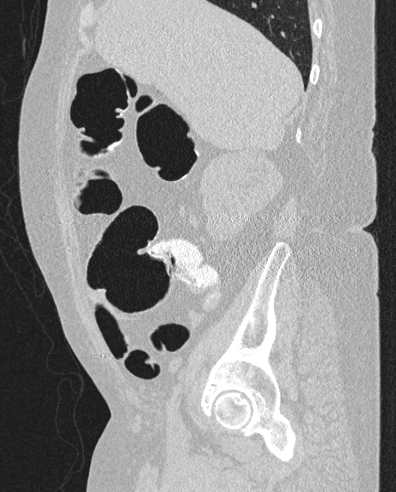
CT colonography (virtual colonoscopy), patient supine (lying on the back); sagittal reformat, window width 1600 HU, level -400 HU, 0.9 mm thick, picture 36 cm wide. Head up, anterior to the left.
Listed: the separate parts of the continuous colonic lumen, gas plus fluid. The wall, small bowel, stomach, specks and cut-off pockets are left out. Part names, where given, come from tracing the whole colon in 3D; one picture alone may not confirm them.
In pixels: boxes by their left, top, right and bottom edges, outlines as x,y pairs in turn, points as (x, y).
The plane lies 9 cm right of the midline. Colon lumen: 6 pieces.
Transverse colon at (l=71, t=68, r=127, b=155): 3.9 cm wide, gas-filled; some tagged residue lies along the wall. Transverse colon at (l=79, t=179, r=121, b=213): 3.0 cm wide, gas-filled, no fluid. Stretch from the ascending colon to the cecum at (l=87, t=206, r=168, b=312): 5.0 cm wide, gas-filled; some tagged residue lies along the wall. Transverse colon at (l=124, t=75, r=136, b=96): 0.7 cm wide, gas-filled, no fluid. Transverse colon near the right colic (hepatic) flexure at (l=136, t=96, r=151, b=110): 1.0 cm wide, filled with gas. Transverse colon running into the right colic (hepatic) flexure at (l=137, t=105, r=196, b=180): 4.4 cm wide, gas, with bright residue at its wall.